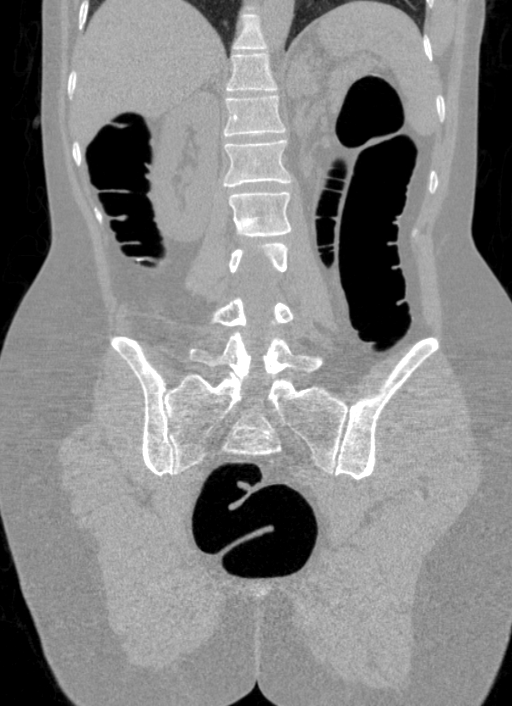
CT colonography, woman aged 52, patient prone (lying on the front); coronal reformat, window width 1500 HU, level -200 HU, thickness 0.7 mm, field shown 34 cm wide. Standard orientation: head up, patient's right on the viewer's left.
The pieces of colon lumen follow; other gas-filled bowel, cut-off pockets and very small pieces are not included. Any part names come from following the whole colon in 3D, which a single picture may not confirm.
Positions are pixels; a box gives two corners and an outline is an SVG path.
The open lumen of the colon shows in 4 places.
| Part | Side | Place | Width | Content |
| --- | --- | --- | --- | --- |
| ascending colon near the hepatic flexure | on the patient's right | outline M125 113L141 117L149 135L150 158L143 162L147 169L143 176L148 184L144 194L160 238L158 256L126 254L122 246L142 243L137 239H117L111 221L123 222L128 216L108 214L99 197L100 193L131 191L100 189L91 181L88 146L106 126L128 127L127 122L114 121Z | 3.7 cm | gas-filled, no fluid |
| rectum near the sigmoid colon | across the midline | x1=193 y1=465 x2=316 y2=577 | 2.9 cm | filled with gas |
| descending colon near the left colic (splenic) flexure | on the patient's left | x1=336 y1=77 x2=402 y2=147 | 3.6 cm | no fluid |
| descending colon | on the patient's left | x1=339 y1=135 x2=416 y2=349 | 3.7 cm | gas-filled, no fluid |